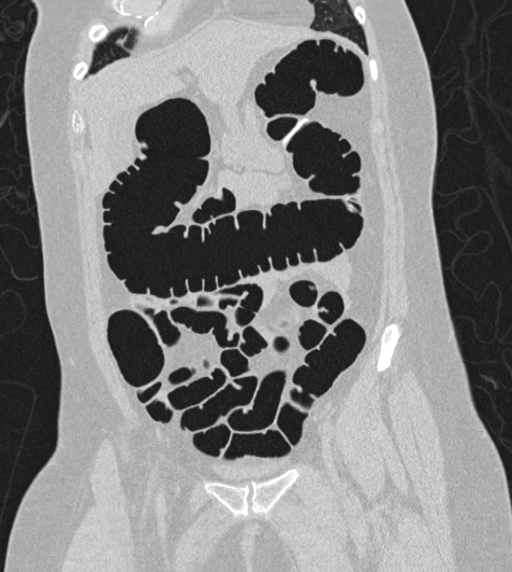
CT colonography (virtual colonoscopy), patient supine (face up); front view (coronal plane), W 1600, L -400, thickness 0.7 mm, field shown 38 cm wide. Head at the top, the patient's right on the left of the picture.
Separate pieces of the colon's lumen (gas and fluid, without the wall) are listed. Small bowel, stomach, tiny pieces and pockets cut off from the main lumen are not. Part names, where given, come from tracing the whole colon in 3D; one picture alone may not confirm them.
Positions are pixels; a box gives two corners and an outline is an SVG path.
7 separate pieces of colon lumen.
1. Transverse colon running into the right colic (hepatic) flexure, across the midline: outline M178 98L194 103L204 117L209 150L197 157L207 162V170L187 202L173 201L178 209L173 220L156 225L152 235L183 225L185 239L195 225L203 242L205 228L210 235L209 225L230 215L238 231L237 215L258 211L265 229L266 214L270 217L275 205L295 203L299 211L306 200L340 199L362 220L353 244L346 248L339 241L341 251L325 261L318 260L314 247L310 262L298 251L297 263L290 264L286 255L281 269L269 255L268 269L257 264L256 274L243 276L238 268L239 278L221 286L215 275L212 290H205L204 278L195 291L185 278L186 292L179 296L172 286L165 297L148 287L144 293L129 290L108 261L104 226L112 223L104 212L111 209L103 199L115 193L114 181L123 184L119 173L129 176L130 166L140 169L136 159L147 158L142 150L148 145L136 136L139 117Z; 4.6 cm wide; gas only.
2. Cecum, on the patient's right: x1=108 y1=310 x2=163 y2=386; 3.3 cm wide; gas only.
3. Left colic (splenic) flexure running into the transverse colon, on the patient's left: outline M312 40L318 46L321 40L332 41L335 53L340 46L344 53L355 55L362 71L361 86L349 95L337 91L326 93L316 87L317 81L312 78L308 82L314 92L312 107L301 114L266 115L257 103L256 88L266 84V75L275 74L280 61L299 44Z; 3.2 cm wide; gas only.
4. Transverse colon, on the patient's left: x1=267 y1=117 x2=296 y2=139; 1.4 cm wide; filled with gas.
5. Sigmoid colon, near the midline: x1=275 y1=337 x2=287 y2=350; 0.8 cm wide; gas-filled, no fluid.
6. Transverse colon, on the patient's left: x1=287 y1=123 x2=359 y2=194; 3.5 cm wide; gas-filled; some tagged residue lies along the wall.
7. Sigmoid colon near the descending colon, on the patient's left: outline M349 319L359 325L364 333L363 345L354 360L339 372L324 392L319 395L309 392L312 400L309 405L294 400L291 392L295 389L298 393L303 391L293 381L294 374L299 367L309 366L305 361L307 354L320 350L330 334L337 335L335 327Z; 2.5 cm wide; gas only.